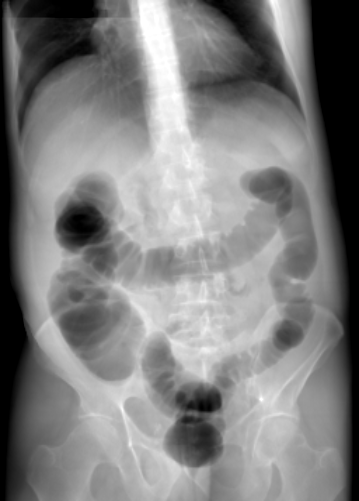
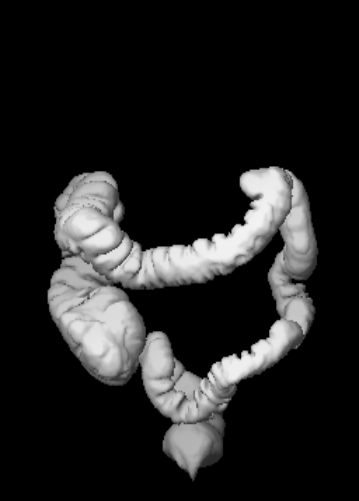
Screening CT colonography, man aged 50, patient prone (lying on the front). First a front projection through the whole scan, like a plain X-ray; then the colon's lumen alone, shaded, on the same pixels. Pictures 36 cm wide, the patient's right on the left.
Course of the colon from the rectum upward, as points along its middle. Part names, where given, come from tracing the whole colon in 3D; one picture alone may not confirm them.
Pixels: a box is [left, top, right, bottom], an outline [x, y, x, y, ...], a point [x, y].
Rectum: [193, 471], [181, 449], [197, 435], [192, 420].
Upper rectum or lowest sigmoid colon: [192, 420], [194, 399], [197, 400].
Sigmoid colon: [197, 400], [170, 377], [155, 348], [158, 370], [168, 404], [203, 408], [221, 386], [245, 368], [276, 347], [286, 333].
Junction of the sigmoid and descending colon: [286, 333], [283, 339], [301, 312], [294, 300].
Descending colon: [294, 300], [289, 268], [303, 250], [297, 214], [290, 194].
Splenic flexure: [290, 194], [271, 181], [271, 196], [272, 207].
Transverse colon: [272, 207], [249, 238], [216, 258], [179, 266], [148, 270], [113, 257], [91, 233], [77, 230], [94, 206].
Right colic (hepatic) flexure: [94, 206], [86, 201], [79, 220].
Ascending colon: [79, 220], [92, 257], [79, 289], [76, 312].
Cecum-ascending junction: [76, 312], [95, 323].
Cecum: [95, 323], [107, 348].
Centerline length 144 cm. Gas 1,650 mL, fluid 40 mL. The lumen is widest in the cecum (4.6 cm). Above the top of the iliac crests, the splenic flexure rises 12 cm and the hepatic flexure 9 cm.